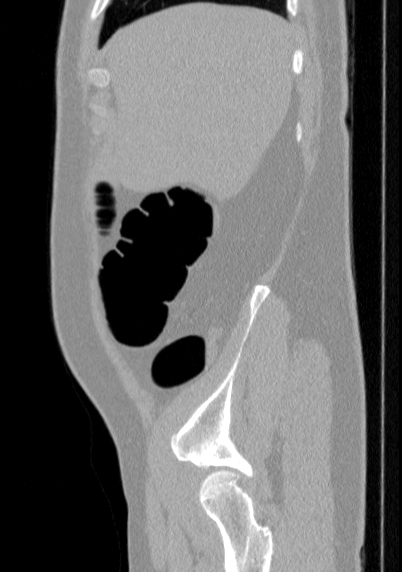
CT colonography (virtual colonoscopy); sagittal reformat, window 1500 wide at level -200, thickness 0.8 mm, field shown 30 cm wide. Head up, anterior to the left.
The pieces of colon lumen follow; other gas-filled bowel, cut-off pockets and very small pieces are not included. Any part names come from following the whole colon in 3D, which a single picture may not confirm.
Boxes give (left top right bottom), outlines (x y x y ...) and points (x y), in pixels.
Position: supine (lying on the back), as the fluid layers on the back side.
The plane lies 11 cm right of the midline. 3 separate pieces of colon lumen.
Transverse colon at outline (101 184 107 185 111 190 109 195 112 200 112 203 108 208 113 212 114 215 108 225 100 224 99 221 101 218 98 216 99 211 104 210 108 207 103 206 99 203 101 199 99 196 102 194 97 191 97 187): 0.9 cm wide, gas only. Ascending colon at outline (174 187 197 194 211 210 216 209 219 227 205 237 206 245 196 259 184 266 184 281 173 298 162 301 167 308 166 318 157 336 141 345 121 342 107 318 99 279 104 268 102 262 113 250 124 256 117 247 119 240 133 243 130 237 121 234 124 217 135 209 147 217 149 212 141 203 151 194 162 193 172 207 174 201 168 192): 4.8 cm wide, under 5% fluid, not tagged, about -20 HU, up to 7 mm deep, fluid at (212 209 220 230). Cecum at (152 336 210 386): 3.0 cm wide, almost all gas.